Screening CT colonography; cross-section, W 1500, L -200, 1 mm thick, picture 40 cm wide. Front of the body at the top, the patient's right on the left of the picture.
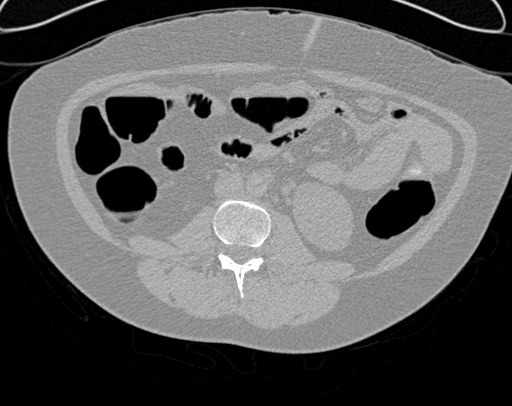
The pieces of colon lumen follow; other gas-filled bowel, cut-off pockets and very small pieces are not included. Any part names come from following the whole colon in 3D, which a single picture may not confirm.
In pixels: boxes by their left, top, right and bottom edges, outlines as x,y pairs in turn, points as (x, y).
Patient prone (lying on the front): fluid settles along the anterior wall.
Level: about 4 cm above the top of the iliac crests. Colon lumen: 5 pieces.
Transverse colon, on the patient's right, at (l=76, t=106, r=119, b=173): 3.0 cm wide, gas-filled, no fluid. Ascending colon, on the patient's right, at (l=97, t=167, r=155, b=211): 3.4 cm wide, gas-filled, no fluid. Transverse colon, on the patient's right, at (l=106, t=79, r=164, b=142): 3.8 cm wide, fluid fills about 25%, untagged (40 HU), up to 16 mm deep, fluid at (l=111, t=79, r=160, b=98). Transverse colon, near the midline, at (l=232, t=84, r=307, b=131): 3.1 cm wide, about 35% fluid, untagged (40 HU), up to 12 mm deep, fluid at (l=234, t=84, r=306, b=99). Descending colon, on the patient's left, at outline (413,168,419,168,426,174,425,181,430,185,434,199,432,207,396,234,387,238,374,235,366,225,369,211,390,191,399,190,402,174): 3.1 cm wide, about 10% fluid, up to 11 mm deep, fluid at (l=401, t=168, r=427, b=181).